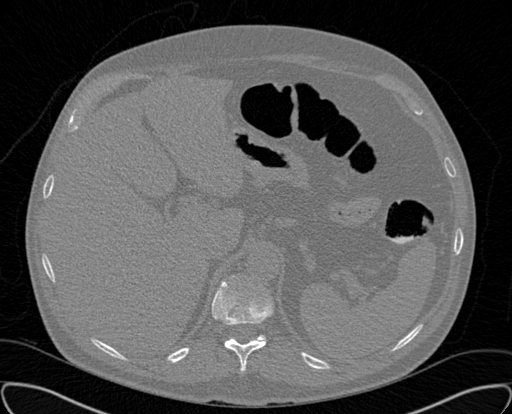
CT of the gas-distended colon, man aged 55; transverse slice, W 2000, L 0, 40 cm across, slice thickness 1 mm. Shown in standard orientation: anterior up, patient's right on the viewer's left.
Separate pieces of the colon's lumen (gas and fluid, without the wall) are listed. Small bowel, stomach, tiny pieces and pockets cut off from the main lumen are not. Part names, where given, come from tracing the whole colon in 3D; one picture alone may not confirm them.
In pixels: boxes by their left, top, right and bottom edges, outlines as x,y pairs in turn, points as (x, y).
Patient supine (lying on the back): fluid settles along the posterior wall.
Level: about 16 cm above the top of the iliac crests. 4 separate pieces of colon lumen.
1. Transverse colon, near the midline: (l=241, t=84, r=292, b=136); 3.3 cm wide; gas only.
2. Transverse colon, on the patient's left: outline (297,84,306,84,318,94,320,100,332,103,337,113,355,127,359,134,358,138,342,155,338,156,328,150,325,143,326,133,318,139,311,139,299,129); 2.8 cm wide; gas only.
3. Transverse colon near the left colic (splenic) flexure, on the patient's left: (l=349, t=142, r=375, b=172); 1.8 cm wide; gas-filled, no fluid.
4. Descending colon near the left colic (splenic) flexure, on the patient's left: (l=386, t=201, r=432, b=243); 2.6 cm wide; about 10% fluid, tagged bright, near 410 HU, up to 8 mm deep, fluid at (l=390, t=234, r=416, b=243).